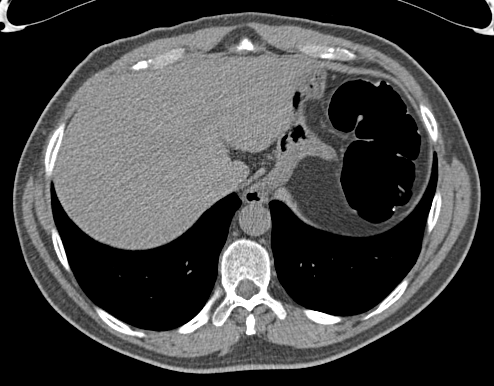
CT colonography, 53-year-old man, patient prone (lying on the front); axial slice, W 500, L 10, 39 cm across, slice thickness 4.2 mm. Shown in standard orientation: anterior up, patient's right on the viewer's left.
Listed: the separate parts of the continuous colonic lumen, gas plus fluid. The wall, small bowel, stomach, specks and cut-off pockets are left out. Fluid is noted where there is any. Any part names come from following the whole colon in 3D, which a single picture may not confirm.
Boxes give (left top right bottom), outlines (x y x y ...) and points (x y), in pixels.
Height: about 21 cm above the iliac crests. The open lumen of the colon shows in one place.
| Part | Side | Place | Width |
| --- | --- | --- | --- |
| splenic flexure running into the transverse colon | on the patient's left | (329 81 419 220) | 4.4 cm |